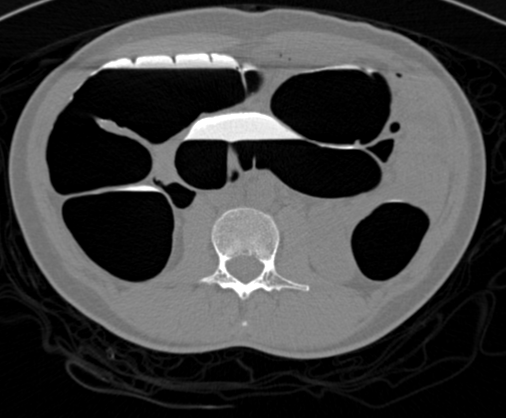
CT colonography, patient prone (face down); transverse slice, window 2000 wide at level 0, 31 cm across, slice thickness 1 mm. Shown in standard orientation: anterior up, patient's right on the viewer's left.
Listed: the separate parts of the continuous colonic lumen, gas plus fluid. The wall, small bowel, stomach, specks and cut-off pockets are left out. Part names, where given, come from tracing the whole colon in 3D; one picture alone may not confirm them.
In pixels: boxes by their left, top, right and bottom edges, outlines as x,y pairs in turn, points as (x, y).
Height: about 8 cm above the iliac crests. Colon lumen: 3 pieces.
1. Loop of colon, across the midline: (l=47, t=53, r=389, b=197); 5.0 cm wide; 15% of it is fluid, tagged bright, near 850 HU, up to 20 mm deep, fluid at (l=101, t=53, r=255, b=73), (l=326, t=65, r=361, b=71) and (l=184, t=112, r=299, b=144).
2. Loop of colon, on the patient's right: (l=63, t=192, r=173, b=280); 5.2 cm wide; gas, with bright residue at its wall.
3. Loop of colon, on the patient's left: (l=352, t=199, r=428, b=279); 3.8 cm wide; gas-filled, no fluid.